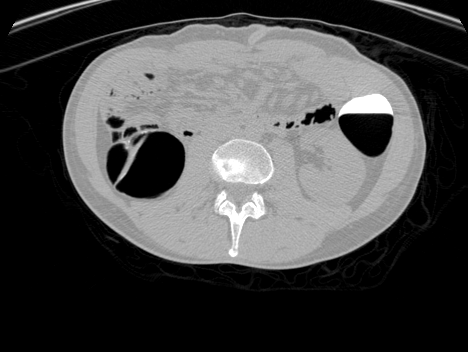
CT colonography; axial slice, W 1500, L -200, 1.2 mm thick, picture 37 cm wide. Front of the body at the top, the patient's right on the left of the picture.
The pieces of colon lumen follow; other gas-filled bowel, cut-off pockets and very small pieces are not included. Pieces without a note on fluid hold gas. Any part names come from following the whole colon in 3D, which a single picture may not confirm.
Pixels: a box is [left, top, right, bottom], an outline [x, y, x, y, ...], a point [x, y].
The fluid lies against the front wall of the bowel, so the patient is prone.
The slice lies about 5 cm above the top of the iliac crests. Colon lumen: 3 pieces.
1. Ascending colon, on the patient's right: outline [120, 144, 126, 152, 126, 157, 119, 173, 113, 182, 109, 176, 107, 169, 108, 155, 109, 151, 114, 146]; 1.4 cm wide.
2. Ascending colon, on the patient's right: outline [155, 132, 168, 133, 182, 145, 184, 160, 179, 176, 170, 187, 156, 195, 139, 197, 121, 191, 117, 185, 127, 174, 149, 134]; 3.7 cm wide.
3. Descending colon, on the patient's left: [339, 94, 392, 155]; 3.9 cm wide; fluid fills about 35%, tagged (1250 HU), up to 18 mm deep, fluid at [340, 94, 392, 116].